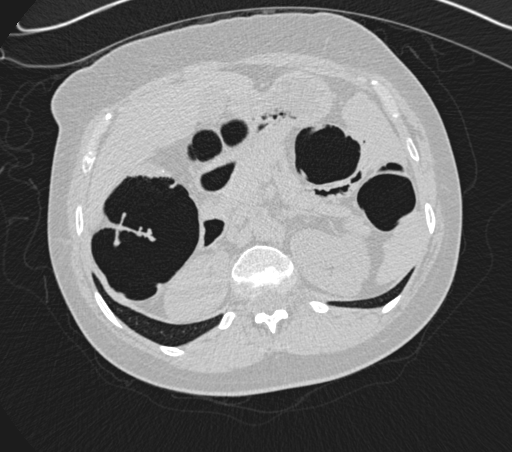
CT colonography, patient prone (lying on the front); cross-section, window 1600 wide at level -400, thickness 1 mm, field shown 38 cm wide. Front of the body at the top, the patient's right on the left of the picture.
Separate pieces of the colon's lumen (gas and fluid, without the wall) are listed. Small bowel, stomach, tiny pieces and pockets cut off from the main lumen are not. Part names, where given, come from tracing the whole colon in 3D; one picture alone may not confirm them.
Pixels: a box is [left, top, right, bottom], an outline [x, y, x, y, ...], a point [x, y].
Level: about 12 cm above the top of the iliac crests. Colon lumen: 6 pieces.
1. Transverse colon running into the right colic (hepatic) flexure, on the patient's right: [92, 176, 198, 299]; 4.0 cm wide; no fluid.
2. Transverse colon, on the patient's right: [189, 131, 220, 160]; 2.0 cm wide; filled with gas.
3. Transverse colon, near the midline: [221, 121, 246, 145]; 1.6 cm wide; filled with gas.
4. Transverse colon, on the patient's left: [295, 125, 359, 183]; 3.8 cm wide; filled with gas.
5. Descending colon near the splenic flexure, on the patient's left: [357, 174, 414, 230]; 3.5 cm wide; filled with gas.
6. Descending colon near the splenic flexure, on the patient's left: [381, 163, 401, 169]; 0.5 cm wide; no fluid.